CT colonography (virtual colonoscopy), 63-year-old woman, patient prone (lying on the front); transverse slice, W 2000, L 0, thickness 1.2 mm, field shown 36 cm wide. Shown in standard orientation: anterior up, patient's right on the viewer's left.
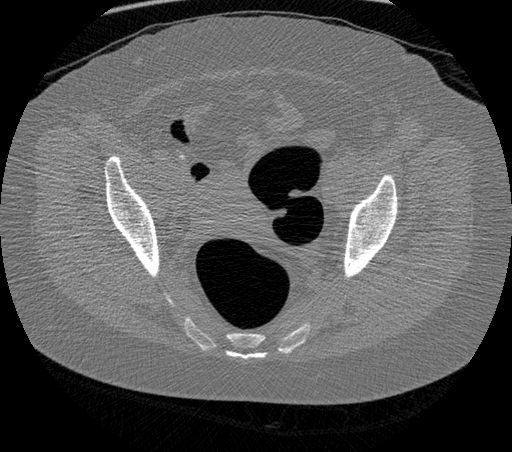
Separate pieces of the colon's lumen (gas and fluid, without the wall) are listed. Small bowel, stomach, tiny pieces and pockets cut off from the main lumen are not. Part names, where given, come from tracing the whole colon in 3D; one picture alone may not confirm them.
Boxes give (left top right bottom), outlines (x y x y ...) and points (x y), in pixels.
Level: about 9 cm below the iliac crests. Colon lumen: 2 pieces.
| Part | Side | Place | Width | Content |
| --- | --- | --- | --- | --- |
| rectosigmoid region | near the midline | (196 239 288 328) | 5.1 cm | gas only |
| sigmoid colon | near the midline | outline (287 147 312 149 320 160 314 184 307 190 292 188 287 193 288 199 313 197 322 209 318 234 297 245 281 239 273 228 277 226 273 225 274 220 284 217 289 209 269 208 253 193 248 181 262 157) | 3.0 cm | no fluid |